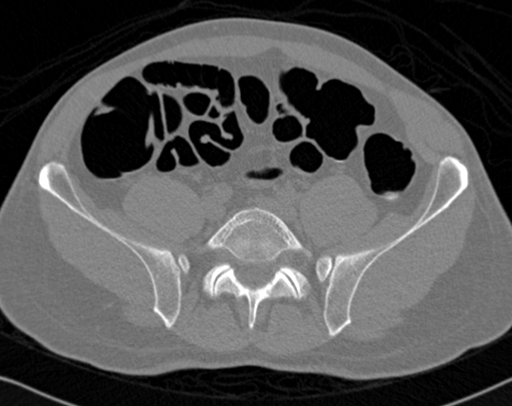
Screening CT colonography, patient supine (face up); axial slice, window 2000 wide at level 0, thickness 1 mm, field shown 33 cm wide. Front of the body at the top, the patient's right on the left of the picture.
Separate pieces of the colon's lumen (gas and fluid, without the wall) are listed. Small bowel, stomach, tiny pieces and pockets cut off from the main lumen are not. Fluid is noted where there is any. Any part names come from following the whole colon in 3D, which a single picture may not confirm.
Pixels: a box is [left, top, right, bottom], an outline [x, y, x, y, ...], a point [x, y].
Level: about 4 cm below the iliac crests. Colon lumen: 4 pieces.
1. Upper cecum or lowest ascending colon, on the patient's right: [82, 77, 163, 177]; 3.8 cm wide.
2. Cecum near the ascending colon, on the patient's right: [164, 95, 180, 131]; 1.0 cm wide.
3. Transverse colon, on the patient's left: outline [294, 68, 314, 75, 316, 91, 328, 81, 338, 80, 356, 88, 372, 106, 372, 122, 354, 127, 356, 142, 345, 158, 327, 154, 314, 138, 307, 136, 311, 119, 289, 101, 281, 87, 282, 75]; 3.3 cm wide.
4. Sigmoid-descending junction, on the patient's left: [364, 134, 414, 192]; 2.8 cm wide.